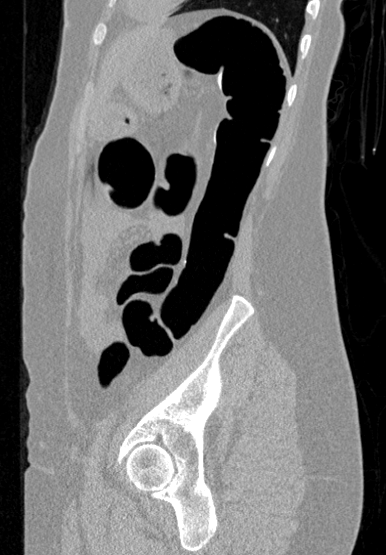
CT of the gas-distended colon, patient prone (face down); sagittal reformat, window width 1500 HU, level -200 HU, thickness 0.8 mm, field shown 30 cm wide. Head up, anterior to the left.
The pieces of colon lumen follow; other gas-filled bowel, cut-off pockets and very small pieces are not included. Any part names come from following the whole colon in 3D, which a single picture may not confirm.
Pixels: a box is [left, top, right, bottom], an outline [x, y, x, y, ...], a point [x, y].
The plane lies 8 cm left of the midline. The open lumen of the colon shows in 4 places.
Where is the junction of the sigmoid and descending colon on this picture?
Outline [136, 300, 146, 302, 149, 305, 151, 312, 147, 317, 148, 320, 152, 323, 155, 319, 156, 323, 166, 333, 172, 344, 167, 353, 147, 355, 139, 346, 130, 342, 123, 324, 123, 312, 127, 304], 2.3 cm wide, filled with gas.
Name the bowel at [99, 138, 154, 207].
Transverse colon, 3.9 cm wide, gas only.
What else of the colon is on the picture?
Transverse colon, [154, 154, 195, 214], 2.3 cm wide, gas only.
Descending colon running into the left colic (splenic) flexure, outline [218, 16, 243, 19, 268, 37, 285, 79, 284, 95, 276, 112, 279, 115, 273, 135, 270, 139, 259, 139, 269, 146, 243, 205, 236, 235, 222, 233, 233, 243, 222, 279, 197, 320, 175, 338, 162, 320, 161, 309, 186, 267, 194, 218, 212, 173, 217, 130, 224, 119, 233, 119, 227, 110, 227, 101, 233, 97, 223, 91, 223, 65, 216, 73, 198, 71, 177, 57, 174, 46], 4.5 cm wide, gas-filled; some tagged residue lies along the wall.